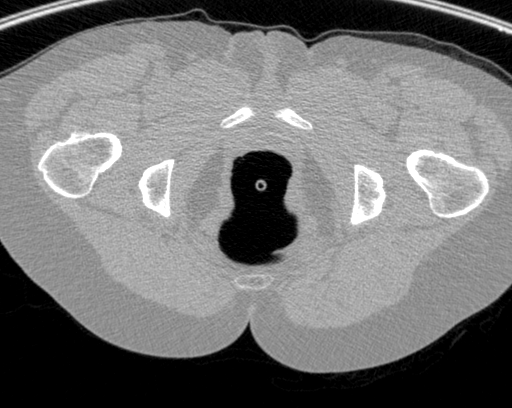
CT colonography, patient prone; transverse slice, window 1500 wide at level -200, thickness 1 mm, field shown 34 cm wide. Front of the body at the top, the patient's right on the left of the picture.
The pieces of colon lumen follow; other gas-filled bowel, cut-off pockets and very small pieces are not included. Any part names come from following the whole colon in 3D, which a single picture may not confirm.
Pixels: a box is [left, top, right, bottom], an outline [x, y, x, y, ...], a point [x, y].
The slice lies about 16 cm below the iliac crests. Colon lumen: one piece.
Rectum, near the midline, at [219, 152, 295, 263]: 3.7 cm wide, filled with gas.
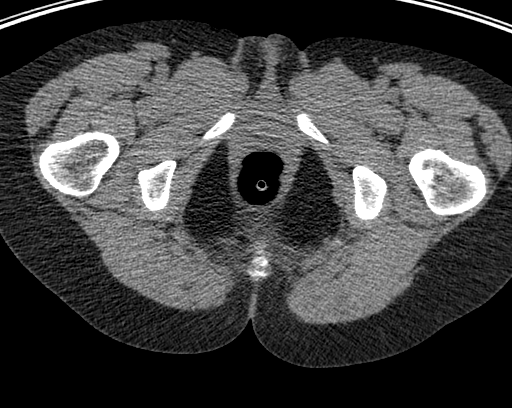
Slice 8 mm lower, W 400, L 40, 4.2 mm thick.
The open lumen of the colon shows in one place.
Rectum, near the midline, at outline [254, 154, 269, 154, 271, 157, 276, 157, 279, 161, 278, 171, 271, 174, 273, 176, 268, 182, 264, 176, 259, 177, 255, 181, 253, 178, 249, 181, 254, 192, 264, 195, 260, 196, 258, 198, 259, 199, 252, 198, 249, 196, 249, 193, 245, 193, 242, 185, 244, 173, 248, 172, 245, 164, 246, 159, 250, 155]: 1.5 cm wide, gas-filled, no fluid.
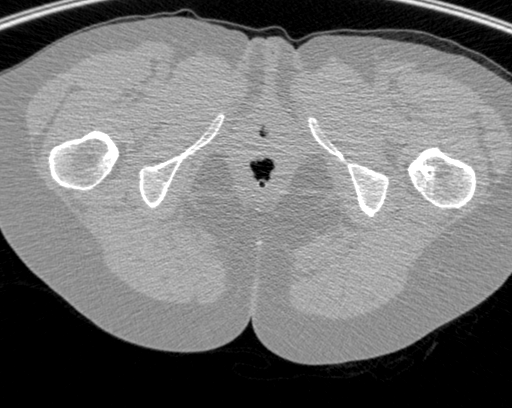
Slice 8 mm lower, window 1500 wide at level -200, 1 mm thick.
Colon lumen: one piece.
Rectum, near the midline, at [251, 159, 272, 179]: 0.8 cm wide, gas only.